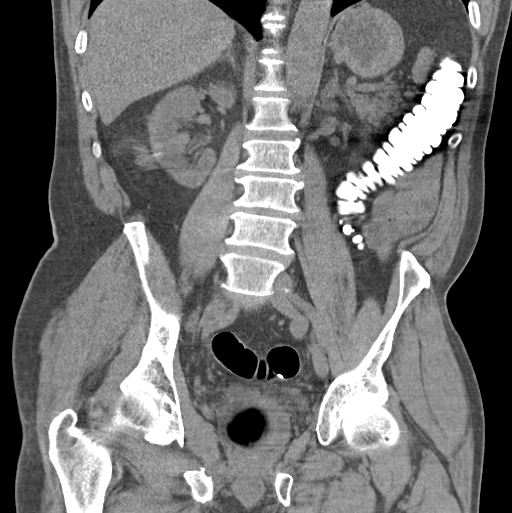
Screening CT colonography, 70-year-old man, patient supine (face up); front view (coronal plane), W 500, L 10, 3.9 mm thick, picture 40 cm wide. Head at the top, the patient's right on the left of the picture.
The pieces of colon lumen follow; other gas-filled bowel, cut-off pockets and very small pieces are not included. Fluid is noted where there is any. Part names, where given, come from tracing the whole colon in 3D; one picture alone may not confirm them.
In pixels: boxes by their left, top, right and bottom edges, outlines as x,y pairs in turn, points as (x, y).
The open lumen of the colon shows in 3 places.
Sigmoid colon, near the midline, at outline (224,333,231,335,237,343,241,345,243,351,248,350,255,357,256,361,251,375,243,375,235,372,223,363,216,354,213,341,218,335): 1.9 cm wide. Sigmoid colon, on the patient's left, at (l=271, t=347, r=298, b=376): 1.6 cm wide. Descending colon, on the patient's left, at outline (445,62,454,63,458,68,455,72,462,78,456,87,462,98,457,102,453,120,425,142,429,150,411,163,409,169,402,169,392,181,377,182,365,191,363,198,354,199,362,204,361,211,342,213,339,202,345,199,337,194,341,183,349,173,363,173,367,164,378,166,375,161,378,151,390,142,394,129,408,122,408,116,415,116,417,109,425,108,424,97,431,94,426,88,436,80,434,75,443,69): 2.7 cm wide, fluid-filled, almost no gas, tagged (2040 HU).